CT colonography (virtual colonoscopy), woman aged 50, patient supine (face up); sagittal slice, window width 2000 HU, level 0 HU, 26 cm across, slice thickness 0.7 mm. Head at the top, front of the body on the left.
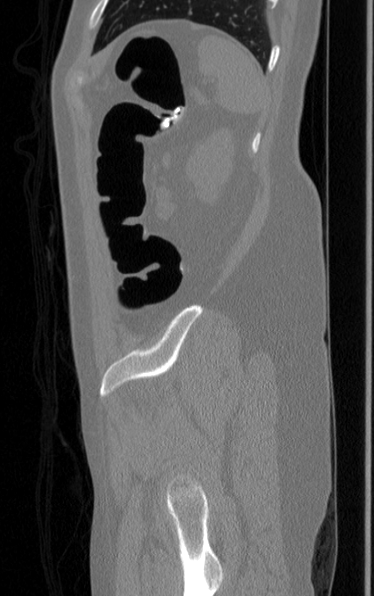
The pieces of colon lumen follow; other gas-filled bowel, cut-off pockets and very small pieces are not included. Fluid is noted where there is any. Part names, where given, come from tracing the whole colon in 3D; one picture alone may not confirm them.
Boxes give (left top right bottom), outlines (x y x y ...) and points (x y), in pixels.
The plane lies 10 cm left of the midline. 2 separate pieces of colon lumen.
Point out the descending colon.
Outline (122 104 146 109 160 121 153 134 134 135 133 140 142 147 144 204 140 214 126 216 120 223 139 224 143 241 151 235 169 242 180 258 181 277 176 289 157 302 140 306 124 304 119 290 125 289 125 279 146 281 147 274 161 265 154 261 135 272 119 270 100 211 101 202 111 198 98 190 102 126 109 111), 3.1 cm wide, gas-filled; some tagged residue lies along the wall; descending colon running into the left colic (splenic) flexure, (116 38 183 108), 2.9 cm wide, gas, with bright residue at its wall.